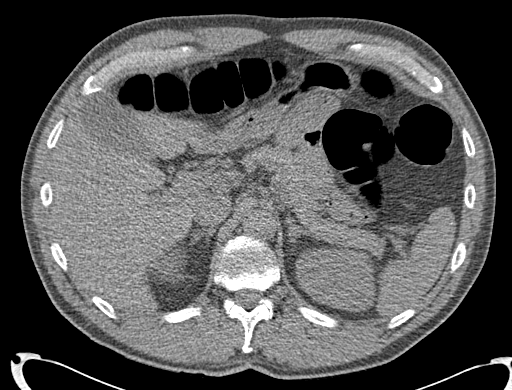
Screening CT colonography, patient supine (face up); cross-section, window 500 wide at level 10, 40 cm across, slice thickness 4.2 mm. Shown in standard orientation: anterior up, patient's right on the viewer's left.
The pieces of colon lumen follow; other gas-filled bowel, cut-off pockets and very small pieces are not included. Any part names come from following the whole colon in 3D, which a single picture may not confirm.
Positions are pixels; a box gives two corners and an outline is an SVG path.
The slice lies about 13 cm above the top of the iliac crests. Colon lumen: 9 pieces.
| Part | Side | Place | Width | Content |
| --- | --- | --- | --- | --- |
| transverse colon running into the hepatic flexure | on the patient's right | x1=126 y1=76 x2=152 y2=108 | 1.9 cm | filled with gas |
| transverse colon near the hepatic flexure | on the patient's right | x1=156 y1=76 x2=186 y2=108 | 2.1 cm | gas only |
| transverse colon | near the midline | x1=191 y1=63 x2=242 y2=110 | 2.3 cm | gas-filled, no fluid |
| transverse colon | near the midline | x1=240 y1=61 x2=269 y2=95 | 2.1 cm | filled with gas |
| descending colon | on the patient's left | x1=323 y1=110 x2=379 y2=168 | 3.1 cm | no fluid |
| descending colon | on the patient's left | x1=347 y1=169 x2=372 y2=181 | 0.9 cm | gas only |
| transverse colon | on the patient's left | x1=367 y1=75 x2=386 y2=92 | 1.1 cm | gas only |
| descending colon | on the patient's left | outline M384 129L386 132V136L391 139L392 144L391 149L386 156L379 157L377 154L378 153L375 150V144L379 135Z | 1.3 cm | no fluid |
| transverse colon | on the patient's left | x1=396 y1=106 x2=450 y2=163 | 3.7 cm | filled with gas |